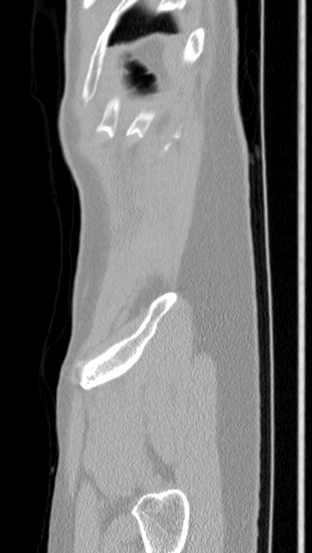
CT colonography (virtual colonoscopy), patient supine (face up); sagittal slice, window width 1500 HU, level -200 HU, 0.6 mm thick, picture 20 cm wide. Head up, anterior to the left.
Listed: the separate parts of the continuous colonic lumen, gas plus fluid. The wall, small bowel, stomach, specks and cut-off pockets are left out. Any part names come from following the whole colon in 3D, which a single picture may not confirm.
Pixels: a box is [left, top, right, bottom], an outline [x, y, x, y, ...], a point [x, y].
The plane lies 11 cm left of the midline. The open lumen of the colon shows in one place.
1. Descending colon running into the splenic flexure: [131, 65, 152, 87]; 0.7 cm wide; no fluid.